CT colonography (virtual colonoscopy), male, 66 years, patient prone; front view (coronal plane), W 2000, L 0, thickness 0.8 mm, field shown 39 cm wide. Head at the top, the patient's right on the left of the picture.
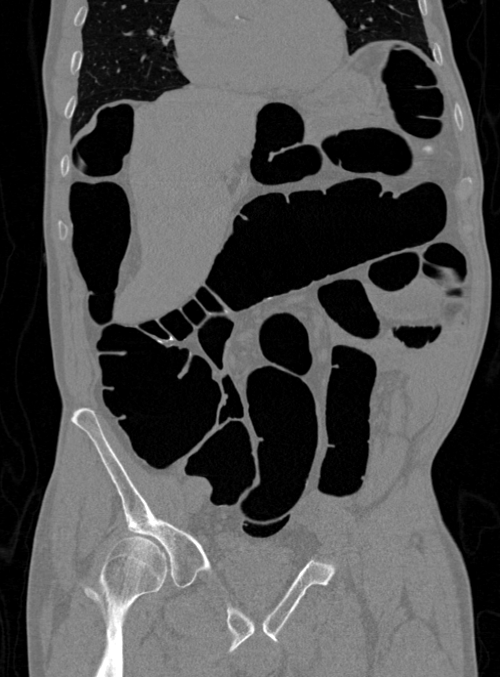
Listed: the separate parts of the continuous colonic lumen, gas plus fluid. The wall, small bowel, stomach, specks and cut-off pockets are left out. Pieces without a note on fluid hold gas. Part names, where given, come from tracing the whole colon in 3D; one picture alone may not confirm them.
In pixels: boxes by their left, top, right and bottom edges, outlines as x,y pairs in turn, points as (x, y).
11 separate pieces of colon lumen.
1. Colonic loop, on the patient's right: (l=70, t=182, r=130, b=324); 4.5 cm wide.
2. Colonic loop, on the patient's right: (l=73, t=104, r=133, b=175); 3.3 cm wide.
3. Colonic loop, on the patient's right: outline (150,321,174,339,162,338,159,344,187,349,186,361,176,377,181,379,189,371,192,358,197,355,210,368,210,377,220,392,211,427,186,453,161,468,138,455,119,423,127,416,112,413,104,400,103,390,112,391,115,387,103,384,99,356,123,356,127,351,97,347,103,330,114,324,134,328,157,342,162,338,139,326); 6.2 cm wide; a trace of fluid.
4. Colonic loop, on the patient's right: outline (176,309,181,313,183,318,192,328,192,330,180,340,177,339,159,321,163,316); 1.6 cm wide.
5. Colonic loop, on the patient's right: outline (191,300,194,300,204,313,203,318,197,324,192,322,183,310,183,307); 1.3 cm wide.
6. Colonic loop, near the midline: outline (231,421,240,422,247,432,254,476,235,502,216,504,211,500,213,486,210,481,203,475,187,473,185,468,189,458); 4.1 cm wide.
7. Colonic loop, on the patient's right: outline (202,287,221,306,221,310,209,310,197,298,196,294,198,290); 1.1 cm wide.
8. Colonic loop, on the patient's left: outline (358,178,378,182,378,197,390,192,395,200,421,184,436,184,445,200,442,228,421,244,327,273,307,285,263,297,236,310,206,284,217,255,233,234,235,218,238,215,249,219,240,212,246,204,274,193,283,195,289,204,292,193,320,191,326,195,331,186); 6.7 cm wide.
9. Colonic loop, near the midline: (l=242, t=367, r=316, b=519); 5.0 cm wide.
10. Colonic loop, on the patient's left: (l=260, t=313, r=311, b=374); 3.7 cm wide.
11. Colonic loop, on the patient's left: (l=383, t=50, r=442, b=137); 2.8 cm wide.